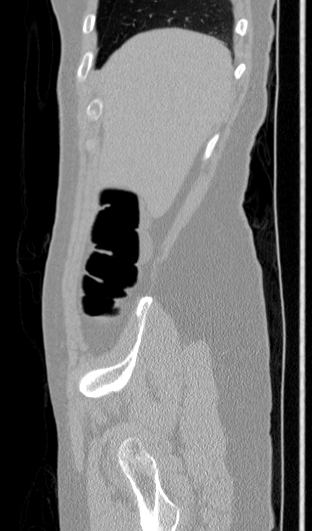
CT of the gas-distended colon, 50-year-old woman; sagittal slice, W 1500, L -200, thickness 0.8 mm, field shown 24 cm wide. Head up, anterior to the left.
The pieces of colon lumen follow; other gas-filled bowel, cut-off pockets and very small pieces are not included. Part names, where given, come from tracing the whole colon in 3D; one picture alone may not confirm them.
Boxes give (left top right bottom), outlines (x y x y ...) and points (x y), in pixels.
Position: supine, as the fluid layers on the posterior side.
The plane lies 9 cm right of the midline. The open lumen of the colon shows in one place.
1. Ascending colon: outline (109 189 140 194 154 208 164 211 154 215 146 229 151 235 151 259 133 263 141 268 142 279 125 286 124 296 112 298 113 312 91 315 84 310 84 276 99 283 104 280 86 269 87 262 94 252 113 255 111 250 96 248 92 240 99 212 111 206 100 201 102 192); 3.9 cm wide; about 15% fluid, not tagged, about 30 HU, fluid at (135 194 164 263).